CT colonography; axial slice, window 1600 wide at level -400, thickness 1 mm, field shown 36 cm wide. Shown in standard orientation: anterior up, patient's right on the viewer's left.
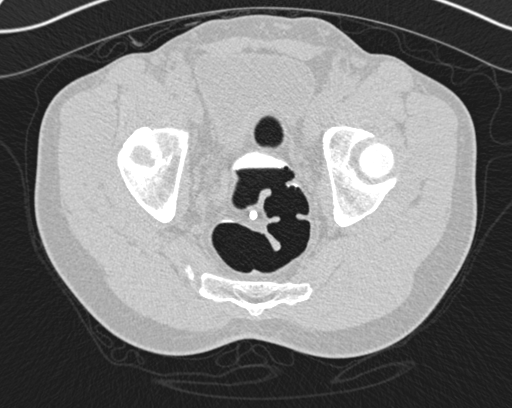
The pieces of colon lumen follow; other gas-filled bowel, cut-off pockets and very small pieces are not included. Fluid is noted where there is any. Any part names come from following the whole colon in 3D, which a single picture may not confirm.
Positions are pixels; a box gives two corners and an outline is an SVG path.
The fluid lies against the anterior wall of the bowel, so the patient is prone (lying on the front).
Level: about 12 cm below the iliac crests. The open lumen of the colon shows in 2 places.
Colon, near the midline, at outline M250 152L283 161L293 174L284 185L298 188L307 203V213L294 215L309 225L304 249L271 271L237 270L222 258L213 243L215 228L231 223L263 235L274 252L282 246L267 226L281 220L278 215L269 217L264 208L265 200L272 194L269 187L262 188L255 202L244 207L233 201L240 180L234 163Z: 2.9 cm wide, fluid fills about 10%, tagged (720 HU), up to 14 mm deep, fluid at x1=234 y1=152 x2=286 y2=171. Colon, near the midline, at x1=255 y1=118 x2=282 y2=145: 1.8 cm wide.